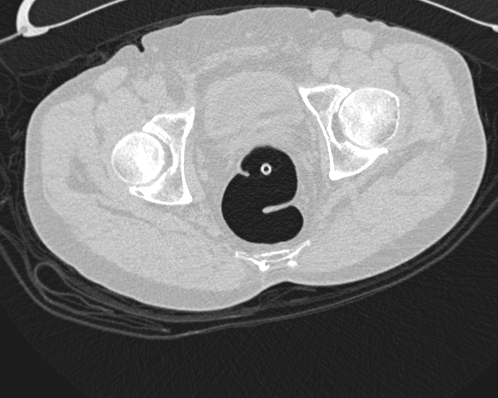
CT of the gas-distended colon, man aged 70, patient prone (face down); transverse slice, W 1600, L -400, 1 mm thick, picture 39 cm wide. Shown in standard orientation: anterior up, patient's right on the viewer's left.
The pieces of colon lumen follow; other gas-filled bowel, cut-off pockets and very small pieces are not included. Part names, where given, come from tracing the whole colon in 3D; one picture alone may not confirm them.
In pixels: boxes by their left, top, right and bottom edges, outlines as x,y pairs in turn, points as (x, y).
The slice lies about 14 cm below the top of the iliac crests. Colon lumen: one piece.
1. Rectum, near the midline: (l=222, t=148, r=302, b=243); 3.6 cm wide; gas only.
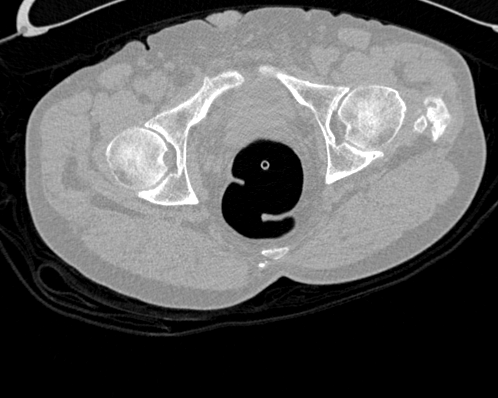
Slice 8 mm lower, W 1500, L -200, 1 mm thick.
Colon lumen: one piece.
1. Rectum, near the midline: (l=222, t=141, r=302, b=237); 4.6 cm wide; gas-filled, no fluid.
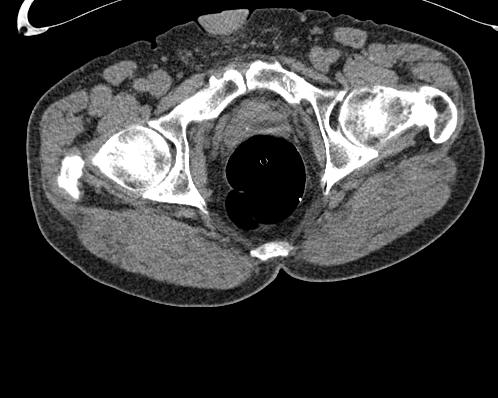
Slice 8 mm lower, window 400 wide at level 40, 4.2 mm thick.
One piece of colon lumen.
1. Rectum, near the midline: (l=227, t=138, r=304, b=225); 4.9 cm wide; gas only.